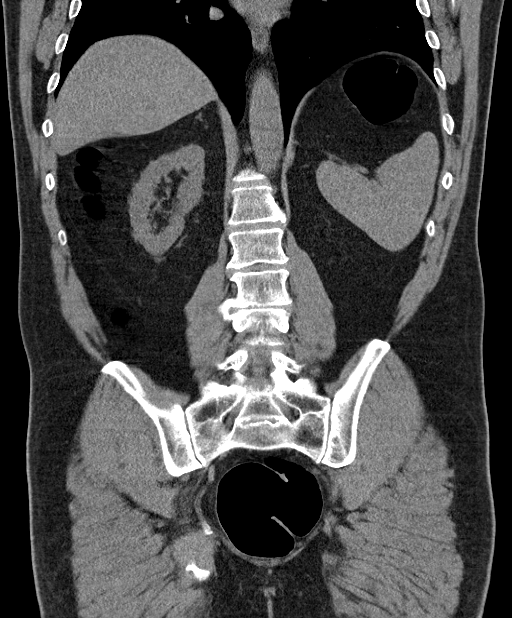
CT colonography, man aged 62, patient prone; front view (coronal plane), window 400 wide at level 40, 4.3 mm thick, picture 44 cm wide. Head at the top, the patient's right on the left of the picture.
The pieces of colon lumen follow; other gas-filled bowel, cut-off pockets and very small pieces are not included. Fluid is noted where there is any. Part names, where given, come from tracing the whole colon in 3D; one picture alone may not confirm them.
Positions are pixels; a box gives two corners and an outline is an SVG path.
The open lumen of the colon shows in 2 places.
1. Colonic loop, near the midline: x1=218 y1=460 x2=320 y2=556; 5.1 cm wide.
2. Colonic loop, on the patient's left: x1=344 y1=60 x2=414 y2=122; 4.2 cm wide.